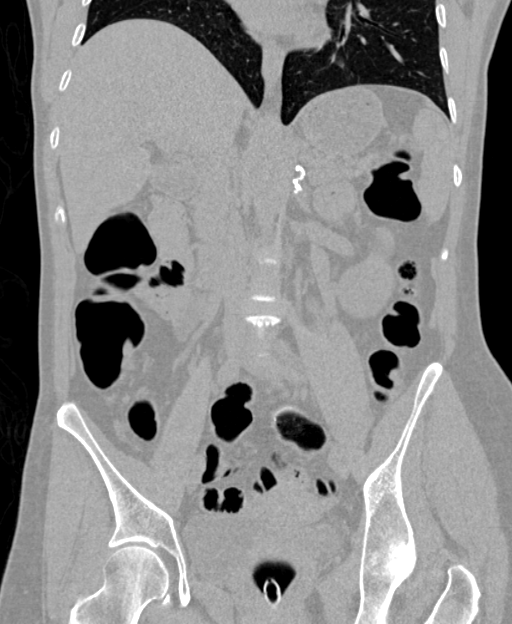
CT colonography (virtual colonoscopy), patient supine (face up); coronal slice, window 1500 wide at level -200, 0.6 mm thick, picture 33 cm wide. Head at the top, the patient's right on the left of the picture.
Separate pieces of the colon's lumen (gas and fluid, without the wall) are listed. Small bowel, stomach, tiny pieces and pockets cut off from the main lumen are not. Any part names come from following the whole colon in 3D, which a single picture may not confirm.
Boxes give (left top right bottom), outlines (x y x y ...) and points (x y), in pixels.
10 separate pieces of colon lumen.
Loop of colon, on the patient's right, at (76 300 143 388): 3.2 cm wide, filled with gas. Loop of colon, on the patient's right, at (85 214 155 273): 3.2 cm wide, gas-filled, no fluid. Loop of colon, on the patient's right, at (106 274 137 288): 0.9 cm wide, gas-filled, no fluid. Loop of colon, near the midline, at (212 384 251 440): 2.1 cm wide, gas only. Loop of colon, near the midline, at outline (262 565 264 567 265 565 273 565 274 567 279 565 281 567 282 565 283 567 292 570 293 576 282 592 280 585 273 577 267 577 264 580 262 585 262 591 258 586 254 575): 1.1 cm wide, filled with gas. Loop of colon, on the patient's left, at outline (284 409 291 409 299 412 307 422 320 428 323 435 323 441 320 446 306 447 300 445 291 437 283 435 284 433 282 432 282 428 278 425 276 417 279 412): 1.6 cm wide, almost all gas. Loop of colon, on the patient's left, at (364 162 420 221): 2.6 cm wide, no fluid. Loop of colon, on the patient's left, at outline (381 350 392 352 397 360 396 365 391 368 386 375 387 378 391 381 391 386 389 388 377 383 369 361 370 357 375 352): 1.4 cm wide, filled with gas. Loop of colon, on the patient's left, at (383 301 419 346): 1.9 cm wide, filled with gas. Loop of colon, on the patient's left, at (400 264 415 278): 0.7 cm wide, gas only.